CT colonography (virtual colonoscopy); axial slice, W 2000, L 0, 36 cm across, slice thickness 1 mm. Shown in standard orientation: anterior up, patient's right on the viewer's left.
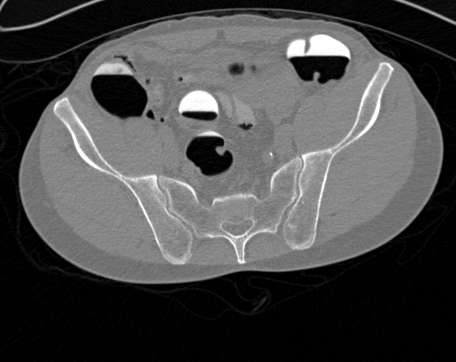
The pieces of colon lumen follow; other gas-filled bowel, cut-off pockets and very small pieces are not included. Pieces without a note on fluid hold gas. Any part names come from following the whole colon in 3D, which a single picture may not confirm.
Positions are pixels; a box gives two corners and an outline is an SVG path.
Patient prone (lying on the front): fluid settles along the anterior wall.
Level: about 6 cm below the iliac crests. The open lumen of the colon shows in 4 places.
Cecum, on the patient's right, at x1=91 y1=62 x2=146 y2=116: 3.3 cm wide, 20% of it is fluid, tagged (570 HU), up to 12 mm deep, fluid at x1=94 y1=62 x2=131 y2=76. Sigmoid colon, near the midline, at x1=181 y1=91 x2=217 y2=119: 2.1 cm wide, 80% of it is fluid, contrast-tagged, about 1020 HU, up to 19 mm deep, fluid at x1=181 y1=91 x2=217 y2=114. Sigmoid colon near the rectum, near the midline, at x1=187 y1=137 x2=231 y2=174: 2.1 cm wide, gas-filled; some tagged residue lies along the wall. Sigmoid colon near the descending colon, on the patient's left, at x1=288 y1=35 x2=349 y2=82: 2.9 cm wide, fluid fills about 50%, tagged bright, near 1040 HU, up to 20 mm deep, fluid at x1=288 y1=35 x2=349 y2=59.